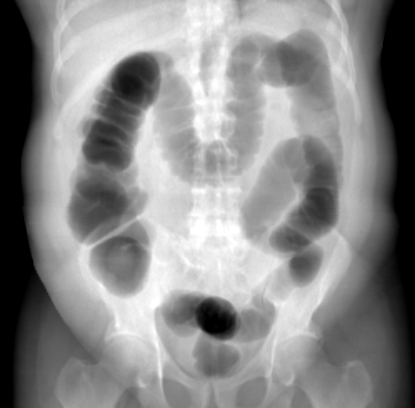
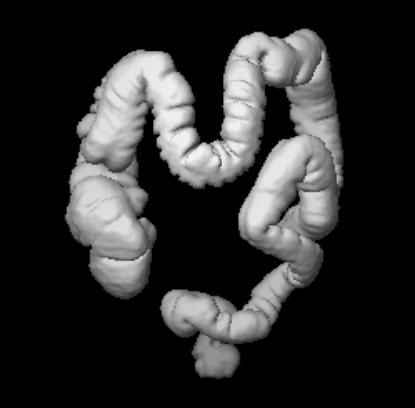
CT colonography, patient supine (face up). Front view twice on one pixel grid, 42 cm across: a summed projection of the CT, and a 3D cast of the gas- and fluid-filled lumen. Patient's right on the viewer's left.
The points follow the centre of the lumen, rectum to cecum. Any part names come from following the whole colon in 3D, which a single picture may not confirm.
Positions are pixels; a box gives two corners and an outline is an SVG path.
Rectum: (x=223, y=369) to (x=220, y=336) to (x=226, y=318) to (x=228, y=320).
Rectosigmoid region: (x=228, y=320) to (x=214, y=315) to (x=180, y=315).
Sigmoid colon: (x=180, y=315) to (x=186, y=312) to (x=211, y=324) to (x=247, y=324) to (x=271, y=299) to (x=298, y=273) to (x=311, y=263) to (x=294, y=247) to (x=264, y=237) to (x=266, y=209) to (x=282, y=174) to (x=306, y=156) to (x=316, y=185) to (x=311, y=219) to (x=299, y=235).
Sigmoid-descending junction: (x=299, y=235) to (x=280, y=234) to (x=311, y=219) to (x=322, y=209).
Descending colon: (x=322, y=209) to (x=328, y=181) to (x=323, y=145) to (x=309, y=110) to (x=312, y=71).
Left colic (splenic) flexure: (x=312, y=71) to (x=304, y=49) to (x=282, y=61).
Transverse colon: (x=282, y=61) to (x=252, y=54) to (x=244, y=82) to (x=246, y=118) to (x=238, y=156) to (x=203, y=168) to (x=177, y=143) to (x=169, y=103) to (x=155, y=70) to (x=127, y=81) to (x=122, y=119) to (x=114, y=153) to (x=117, y=138) to (x=125, y=100).
Hepatic flexure: (x=125, y=100) to (x=136, y=77) to (x=123, y=96).
Ascending colon: (x=123, y=96) to (x=117, y=127) to (x=102, y=159) to (x=98, y=191) to (x=100, y=211).
Cecum-ascending junction: (x=100, y=211) to (x=122, y=234).
Cecum: (x=122, y=234) to (x=123, y=268) to (x=126, y=278).
The colon measures 193 cm along its middle. It holds 2,600 mL of gas and 20 mL of fluid. The lumen is widest in the ascending colon (5.3 cm). Above the top of the iliac crests, the splenic flexure rises 16 cm and the hepatic flexure 13 cm. A sigmoid loop reaches 6 cm above the top of the iliac crests.